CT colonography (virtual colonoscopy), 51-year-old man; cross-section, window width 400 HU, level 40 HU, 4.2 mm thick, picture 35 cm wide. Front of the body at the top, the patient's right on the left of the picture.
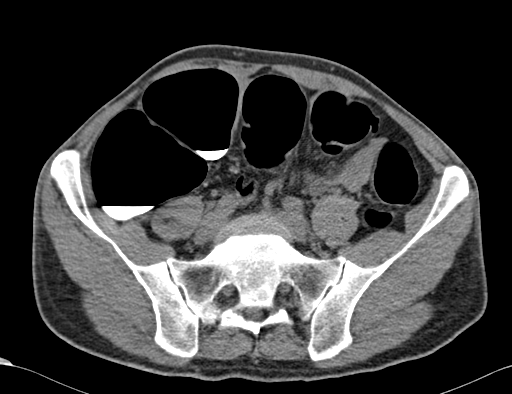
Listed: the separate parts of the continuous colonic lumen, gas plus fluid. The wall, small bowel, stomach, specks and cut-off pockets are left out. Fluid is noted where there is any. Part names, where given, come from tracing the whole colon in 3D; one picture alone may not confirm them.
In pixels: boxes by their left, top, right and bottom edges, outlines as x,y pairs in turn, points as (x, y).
Patient supine (face up): fluid settles along the posterior wall.
Level: about 6 cm below the top of the iliac crests. 6 separate pieces of colon lumen.
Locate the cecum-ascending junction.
On the patient's right, (l=144, t=70, r=236, b=158), 4.8 cm wide, 5% of it is fluid, tagged (1310 HU), up to 8 mm deep, fluid at (l=198, t=147, r=226, b=158).
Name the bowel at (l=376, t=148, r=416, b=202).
Sigmoid colon near the descending colon, 2.7 cm wide.
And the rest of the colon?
Cecum, on the patient's right, (l=93, t=111, r=205, b=218), 5.7 cm wide, fluid fills about 5%, tagged bright, near 970 HU, up to 10 mm deep, fluid at (l=103, t=204, r=151, b=218).
Sigmoid colon, near the midline, (l=243, t=77, r=304, b=164), 3.9 cm wide.
Sigmoid colon, on the patient's left, (l=313, t=95, r=376, b=142), 2.3 cm wide.
Junction of the sigmoid and descending colon, on the patient's left, (l=368, t=212, r=388, b=223), 0.7 cm wide.
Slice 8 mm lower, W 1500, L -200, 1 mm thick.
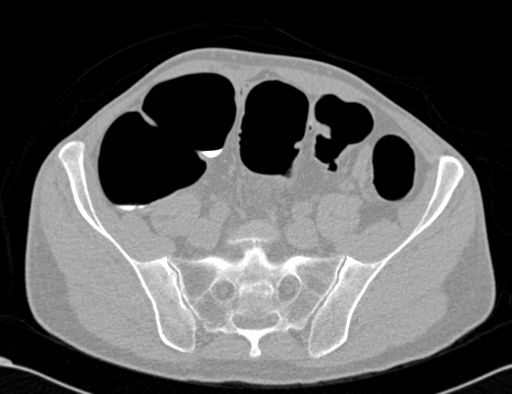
The open lumen of the colon shows in 4 places.
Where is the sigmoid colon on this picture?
Near the midline, (l=239, t=81, r=307, b=174), 4.2 cm wide; on the patient's left, outline (326,95,333,95,345,103,360,104,368,111,372,120,370,131,361,140,347,143,333,159,336,166,334,170,329,169,329,162,324,162,316,156,315,147,317,136,332,138,331,127,318,120,315,113,317,102), 2.7 cm wide; sigmoid colon near the descending colon, on the patient's left, (l=373, t=135, r=413, b=199), 2.8 cm wide.
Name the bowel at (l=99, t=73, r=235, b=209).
Cecum near the ascending colon, 5.4 cm wide, a little fluid, contrast-tagged, about 510 HU, up to 4 mm deep, fluid at (l=202, t=148, r=221, b=156) and (l=117, t=204, r=143, b=209).
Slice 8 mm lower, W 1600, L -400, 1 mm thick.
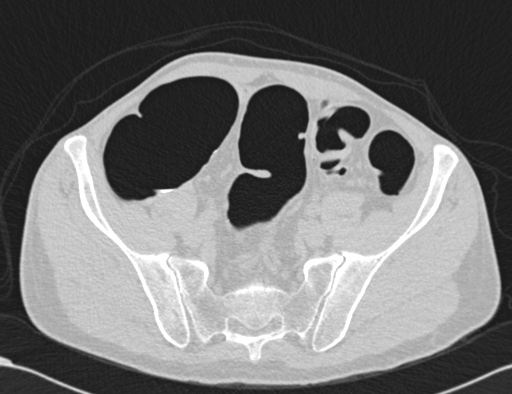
4 separate pieces of colon lumen.
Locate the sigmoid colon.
Near the midline, (l=228, t=85, r=307, b=226), 4.0 cm wide; on the patient's left, outline (344,107,358,108,366,113,369,120,366,130,361,136,356,137,346,129,339,127,336,129,336,133,344,146,342,148,326,148,320,151,317,148,316,140,319,130,318,121,329,119,338,109), 1.7 cm wide; sigmoid colon near the descending colon, on the patient's left, (l=369, t=131, r=413, b=194), 2.7 cm wide.
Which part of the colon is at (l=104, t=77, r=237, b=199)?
Cecum near the ascending colon, 5.7 cm wide.